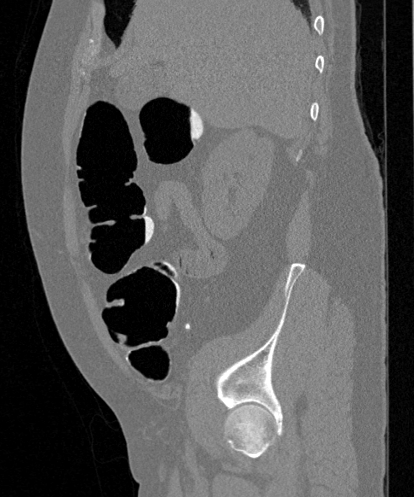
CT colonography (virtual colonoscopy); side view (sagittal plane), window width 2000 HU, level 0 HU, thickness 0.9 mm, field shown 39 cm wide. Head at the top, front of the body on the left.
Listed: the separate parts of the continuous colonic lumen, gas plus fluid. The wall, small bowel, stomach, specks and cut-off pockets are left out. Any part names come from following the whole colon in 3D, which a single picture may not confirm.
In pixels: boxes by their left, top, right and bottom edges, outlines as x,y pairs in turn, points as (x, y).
The fluid lies against the posterior wall of the bowel, so the patient is supine.
The plane lies 10 cm right of the midline. 4 separate pieces of colon lumen.
1. Colon: outline (99,101,116,108,126,123,136,164,124,185,133,183,141,190,145,215,153,224,148,241,135,248,120,269,111,273,94,264,89,245,96,242,91,237,95,226,111,226,116,220,92,222,89,212,98,206,85,205,79,186,85,180,77,172,82,169,77,164,77,149,87,110); 5.2 cm wide; a little fluid, tagged (800 HU), up to 10 mm deep, fluid at (l=143, t=214, r=153, b=242).
2. Colon: (l=102, t=266, r=180, b=345); 4.8 cm wide; a little fluid, tagged bright, near 680 HU, fluid at (l=172, t=281, r=180, b=305).
3. Colon: (l=129, t=346, r=168, b=379); 2.9 cm wide; gas, with bright residue at its wall.
4. Colon: (l=140, t=97, r=202, b=163); 4.9 cm wide; about 10% fluid, tagged bright, near 720 HU, up to 14 mm deep, fluid at (l=188, t=108, r=202, b=141).